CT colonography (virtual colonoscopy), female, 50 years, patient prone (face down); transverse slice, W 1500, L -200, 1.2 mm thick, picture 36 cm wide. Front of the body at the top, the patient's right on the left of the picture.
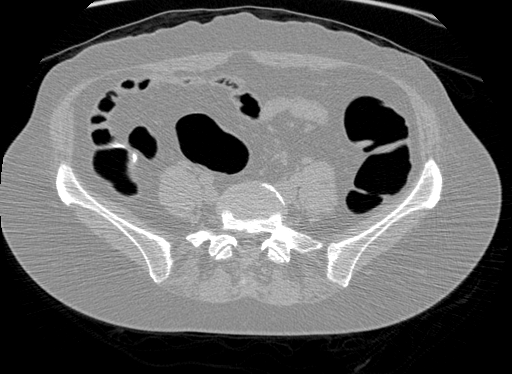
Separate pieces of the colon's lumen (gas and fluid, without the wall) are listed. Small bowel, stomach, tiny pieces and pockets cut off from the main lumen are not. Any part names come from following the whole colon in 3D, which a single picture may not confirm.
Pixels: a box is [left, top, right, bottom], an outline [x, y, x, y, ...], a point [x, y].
The slice lies about 2 cm below the iliac crests. The open lumen of the colon shows in 4 places.
1. Cecum, on the patient's right: outline [113, 144, 123, 145, 122, 149, 126, 152, 124, 173, 127, 179, 135, 186, 136, 190, 130, 194, 118, 190, 111, 180, 102, 176, 95, 168, 94, 157, 97, 152, 114, 150, 115, 147, 112, 146]; 2.0 cm wide; about 5% fluid, tagged bright, near 550 HU, up to 4 mm deep, fluid at [112, 144, 123, 148].
2. Sigmoid colon, on the patient's right: [176, 114, 247, 173]; 3.1 cm wide; no fluid.
3. Junction of the sigmoid and descending colon, on the patient's left: outline [360, 97, 374, 98, 380, 101, 380, 106, 389, 108, 400, 116, 406, 127, 406, 136, 377, 145, 367, 151, 364, 148, 371, 146, 374, 140, 350, 139, 345, 126, 345, 113, 349, 105]; 2.8 cm wide; no fluid.
4. Junction of the sigmoid and descending colon, on the patient's left: outline [403, 146, 407, 148, 410, 167, 401, 187, 393, 193, 378, 193, 377, 196, 381, 199, 379, 203, 363, 212, 349, 208, 346, 200, 351, 191, 364, 195, 370, 192, 354, 184, 356, 175, 367, 158, 371, 155, 390, 153]; 2.8 cm wide; filled with gas.